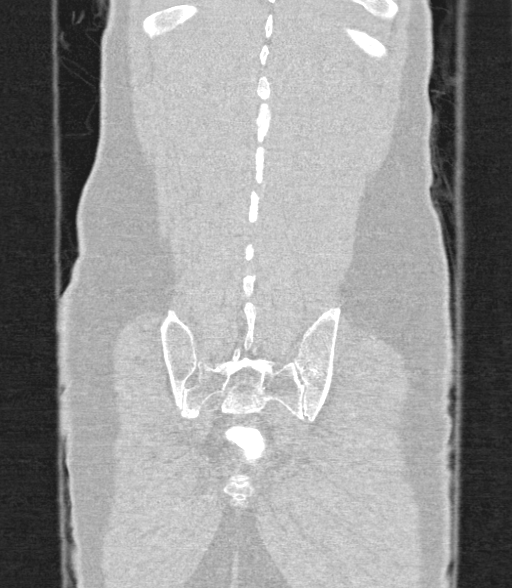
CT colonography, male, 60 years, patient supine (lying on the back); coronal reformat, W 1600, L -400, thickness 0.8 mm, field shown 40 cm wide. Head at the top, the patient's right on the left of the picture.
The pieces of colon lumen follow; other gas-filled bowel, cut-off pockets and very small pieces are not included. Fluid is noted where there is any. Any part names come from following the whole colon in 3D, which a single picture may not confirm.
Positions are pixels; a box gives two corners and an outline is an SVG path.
The open lumen of the colon shows in one place.
1. Rectosigmoid region, near the midline: outline M232 427L252 428L259 431L263 438L264 447L258 457L249 459L244 450L238 445L239 438L236 436L230 439L226 436V432Z; 1.8 cm wide; fluid-filled, almost no gas, tagged bright, near 1740 HU.